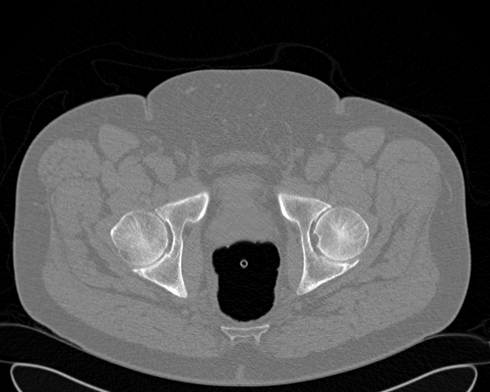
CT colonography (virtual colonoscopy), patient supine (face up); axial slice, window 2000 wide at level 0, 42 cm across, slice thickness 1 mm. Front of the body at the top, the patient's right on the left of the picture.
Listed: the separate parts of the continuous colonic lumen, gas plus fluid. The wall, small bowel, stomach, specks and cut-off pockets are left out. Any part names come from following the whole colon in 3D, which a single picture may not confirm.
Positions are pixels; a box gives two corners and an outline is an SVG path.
Level: about 14 cm below the top of the iliac crests. One piece of colon lumen.
1. Rectum, near the midline: x1=213 y1=242 x2=279 y2=320; 4.9 cm wide; gas-filled, no fluid.